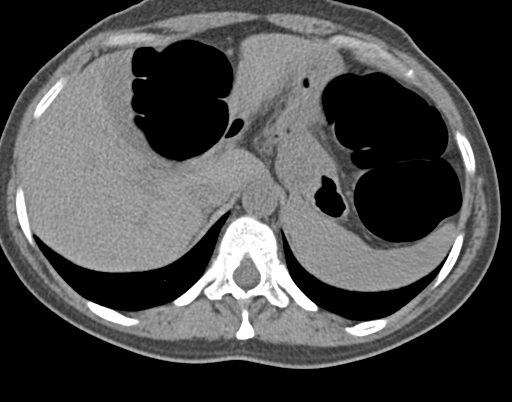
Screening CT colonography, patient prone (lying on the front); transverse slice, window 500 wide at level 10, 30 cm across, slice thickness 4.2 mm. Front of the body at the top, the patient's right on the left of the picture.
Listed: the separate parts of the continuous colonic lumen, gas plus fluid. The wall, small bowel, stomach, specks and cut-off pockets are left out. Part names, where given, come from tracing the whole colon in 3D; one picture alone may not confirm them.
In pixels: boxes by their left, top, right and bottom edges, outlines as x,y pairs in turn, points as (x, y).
The slice lies about 17 cm above the iliac crests. 4 separate pieces of colon lumen.
| Part | Side | Place | Width | Content |
| --- | --- | --- | --- | --- |
| hepatic flexure | on the patient's right | (l=134, t=42, r=230, b=157) | 4.3 cm | no fluid |
| transverse colon near the left colic (splenic) flexure | on the patient's left | outline (341,78,351,78,353,80,331,118,329,116,326,106,326,95,331,85) | 1.0 cm | gas only |
| transverse colon near the left colic (splenic) flexure | on the patient's left | (l=336, t=74, r=446, b=165) | 3.9 cm | filled with gas |
| descending colon near the left colic (splenic) flexure | on the patient's left | (l=355, t=162, r=460, b=240) | 4.4 cm | filled with gas |